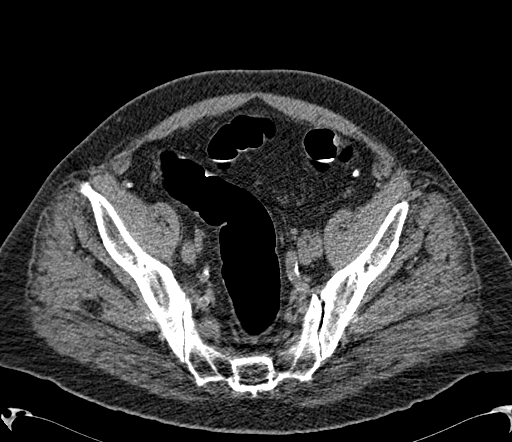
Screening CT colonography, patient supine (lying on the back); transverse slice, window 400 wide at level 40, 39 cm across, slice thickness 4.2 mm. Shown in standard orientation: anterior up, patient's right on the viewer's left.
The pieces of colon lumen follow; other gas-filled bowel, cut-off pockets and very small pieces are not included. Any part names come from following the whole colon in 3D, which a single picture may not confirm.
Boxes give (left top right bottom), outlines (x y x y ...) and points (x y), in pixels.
Height: about 9 cm below the iliac crests. The open lumen of the colon shows in 4 places.
| Part | Side | Place | Width | Content |
| --- | --- | --- | --- | --- |
| sigmoid colon near the rectum | near the midline | outline (169 154 199 167 206 178 215 177 242 190 265 210 274 235 272 250 277 263 278 290 276 311 260 329 245 325 223 275 220 235 228 220 210 223 198 209 172 194 166 185 164 161) | 4.1 cm | gas, with bright residue at its wall |
| sigmoid colon | near the midline | outline (239 117 251 118 259 123 261 142 255 146 248 144 244 148 235 146 235 154 231 157 212 157 208 149 210 143 222 128 231 125) | 2.1 cm | gas only |
| sigmoid colon | near the midline | (261 121 272 134) | 0.6 cm | filled with gas |
| sigmoid colon | on the patient's left | (305 130 334 158) | 1.9 cm | gas-filled; some tagged residue lies along the wall |